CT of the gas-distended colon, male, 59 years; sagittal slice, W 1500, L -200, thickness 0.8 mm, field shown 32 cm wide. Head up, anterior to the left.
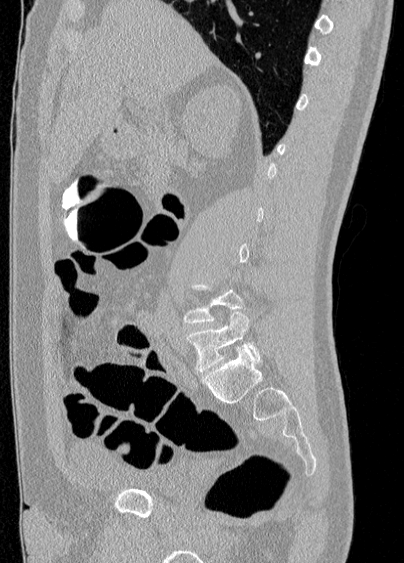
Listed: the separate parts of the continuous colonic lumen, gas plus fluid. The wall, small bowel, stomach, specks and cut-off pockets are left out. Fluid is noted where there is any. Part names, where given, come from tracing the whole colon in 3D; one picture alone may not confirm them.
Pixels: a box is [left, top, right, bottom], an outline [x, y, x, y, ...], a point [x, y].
Position: prone (lying on the front), as the fluid layers on the front side.
The plane lies 4 cm right of the midline. 8 separate pieces of colon lumen.
| Part | Place | Width | Content |
| --- | --- | --- | --- |
| transverse colon | [62, 176, 142, 252] | 3.9 cm | 20% of it is fluid, tagged (990 HU), up to 16 mm deep, fluid at [62, 180, 81, 244] |
| sigmoid colon | outline [71, 394, 81, 394, 83, 398, 78, 399, 76, 401, 78, 403, 91, 404, 96, 408, 98, 414, 92, 421, 93, 428, 87, 436, 81, 437, 75, 434, 73, 431, 73, 425, 68, 418, 68, 410, 64, 402, 64, 398] | 1.9 cm | gas |
| sigmoid colon near the rectum | outline [105, 363, 136, 366, 144, 373, 141, 379, 143, 383, 150, 377, 157, 377, 176, 389, 162, 405, 160, 412, 147, 421, 134, 414, 133, 402, 129, 403, 127, 409, 102, 402, 74, 375, 77, 367, 91, 373] | 3.2 cm | gas |
| sigmoid colon | [98, 416, 116, 434] | 0.7 cm | gas |
| sigmoid colon | outline [124, 421, 140, 425, 146, 434, 154, 432, 158, 437, 154, 445, 153, 460, 146, 468, 139, 468, 124, 460, 123, 456, 126, 456, 131, 449, 129, 441, 123, 441, 115, 448, 109, 448, 105, 443, 105, 438] | 1.9 cm | gas |
| rectosigmoid region | outline [180, 393, 193, 404, 197, 415, 208, 410, 226, 423, 235, 436, 235, 444, 223, 449, 194, 450, 187, 448, 185, 442, 178, 445, 161, 433, 156, 423] | 2.9 cm | gas |
| sigmoid colon | [159, 446, 172, 463] | 0.8 cm | gas |
| rectum | outline [258, 456, 277, 464, 288, 475, 273, 505, 246, 517, 232, 515, 216, 507, 208, 508, 205, 503, 207, 494, 218, 478, 243, 465, 251, 457] | 3.8 cm | gas |